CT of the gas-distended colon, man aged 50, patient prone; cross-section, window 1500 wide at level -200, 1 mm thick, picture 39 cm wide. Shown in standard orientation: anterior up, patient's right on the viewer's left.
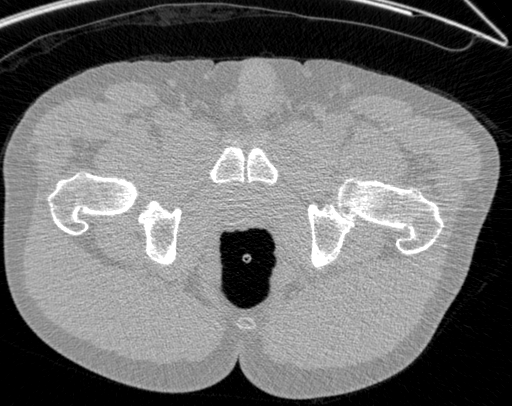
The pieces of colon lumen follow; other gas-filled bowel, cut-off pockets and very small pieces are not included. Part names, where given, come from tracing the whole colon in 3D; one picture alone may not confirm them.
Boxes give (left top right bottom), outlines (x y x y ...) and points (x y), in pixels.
The slice lies about 16 cm below the iliac crests. One piece of colon lumen.
Rectum, near the midline, at (220 229 274 307): 3.6 cm wide, no fluid.